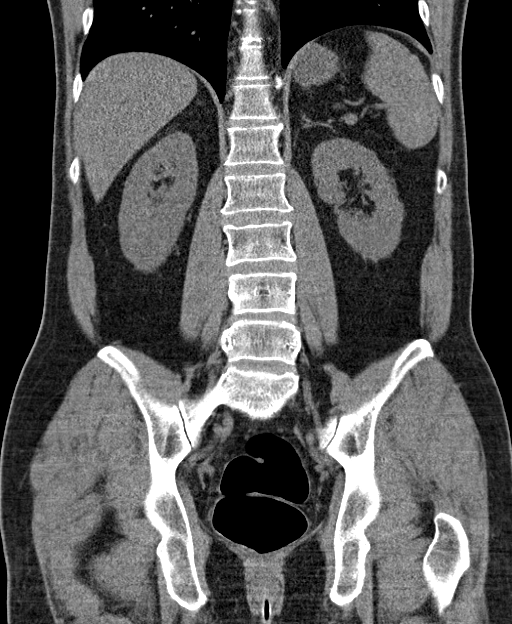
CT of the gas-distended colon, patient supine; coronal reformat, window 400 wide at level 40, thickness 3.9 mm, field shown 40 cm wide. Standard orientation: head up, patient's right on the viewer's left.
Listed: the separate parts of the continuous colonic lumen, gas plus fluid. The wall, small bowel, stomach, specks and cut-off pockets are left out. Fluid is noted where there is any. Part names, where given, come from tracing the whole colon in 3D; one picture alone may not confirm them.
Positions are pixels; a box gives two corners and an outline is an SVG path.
The open lumen of the colon shows in one place.
1. Rectum near the sigmoid colon, across the midline: x1=214 y1=436 x2=307 y2=551; 4.0 cm wide.